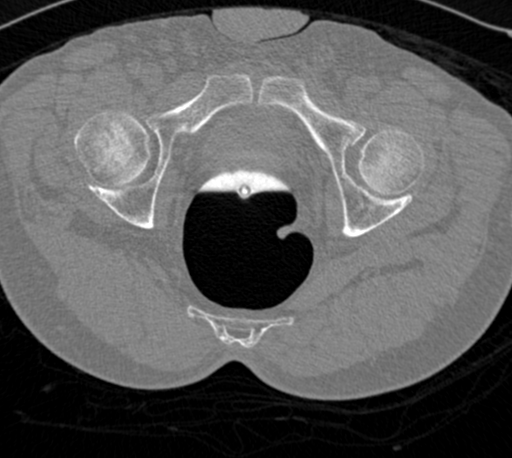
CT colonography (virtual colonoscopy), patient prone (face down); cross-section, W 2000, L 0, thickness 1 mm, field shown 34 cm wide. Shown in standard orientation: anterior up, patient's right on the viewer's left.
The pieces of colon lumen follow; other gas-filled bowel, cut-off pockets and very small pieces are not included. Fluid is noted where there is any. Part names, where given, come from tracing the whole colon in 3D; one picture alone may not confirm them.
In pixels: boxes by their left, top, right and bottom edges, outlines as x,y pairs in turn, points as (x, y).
Height: about 13 cm below the top of the iliac crests. The open lumen of the colon shows in one place.
1. Rectum, across the midline: (l=183, t=193, r=312, b=308); 6.2 cm wide; gas, with bright residue at its wall.